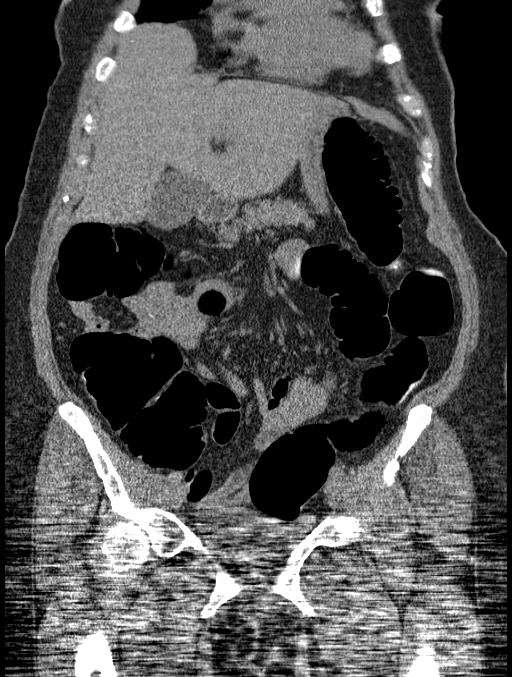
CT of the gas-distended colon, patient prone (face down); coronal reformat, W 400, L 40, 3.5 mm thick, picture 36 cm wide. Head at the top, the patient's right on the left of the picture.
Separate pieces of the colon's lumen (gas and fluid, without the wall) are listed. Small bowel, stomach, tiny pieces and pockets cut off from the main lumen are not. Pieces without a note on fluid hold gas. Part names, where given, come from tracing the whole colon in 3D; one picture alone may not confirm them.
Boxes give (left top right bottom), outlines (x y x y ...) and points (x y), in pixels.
Colon lumen: 10 pieces.
1. Transverse colon near the hepatic flexure, on the patient's right: (58 225 162 298); 3.8 cm wide.
2. Ascending colon near the cecum, on the patient's right: outline (92 333 122 335 136 346 141 340 146 341 146 356 151 362 157 361 155 345 159 339 168 341 180 357 180 366 117 428 102 412 88 386 85 374 94 368 95 361 78 370 72 360 74 341); 4.4 cm wide.
3. Cecum near the ascending colon, on the patient's right: outline (183 373 196 379 201 387 203 417 185 429 199 428 198 440 203 446 196 458 184 466 154 465 143 451 134 453 122 434 135 417 156 406); 3.7 cm wide.
4. Transverse colon, on the patient's right: (201 295 219 311); 1.0 cm wide.
5. Sigmoid colon, near the midline: (251 426 332 516); 4.4 cm wide.
6. Sigmoid colon, on the patient's left: outline (333 247 337 253 349 254 351 262 362 264 367 270 364 277 373 276 381 288 378 293 386 297 385 311 379 317 386 319 388 339 377 353 350 355 344 351 341 342 345 338 337 335 331 314 334 310 345 311 349 305 332 302 341 295 339 290 326 294 320 283 311 285 302 276 308 251); 3.0 cm wide.
7. Transverse colon near the splenic flexure, on the patient's left: outline (342 120 350 120 364 134 365 141 372 138 372 147 379 144 382 153 370 159 385 161 388 175 379 177 378 182 383 185 387 181 383 188 396 189 392 195 400 201 399 207 390 209 400 219 396 225 400 250 386 263 375 262 363 250 361 239 349 229 330 190 323 156 336 139 326 140 326 136); 3.5 cm wide.
8. Sigmoid colon, on the patient's left: outline (375 418 377 421 374 428 368 428 370 430 368 433 370 434 369 437 364 441 361 441 358 445 341 445 339 442 336 442 333 439 329 432 331 428 335 429 336 426 354 426 356 424 360 425 366 420 371 420 372 424 374 425); 1.4 cm wide.
9. Sigmoid colon near the descending colon, on the patient's left: outline (409 340 417 341 422 345 425 369 419 381 411 384 401 402 390 404 386 402 384 394 377 394 370 389 367 382 365 383 366 380 370 380 369 375 370 378 372 377 372 372 375 374 383 367 386 369 388 362 396 355 395 349); 2.3 cm wide; both gas and fluid.
10. Transverse colon, on the patient's left: (389 274 452 334); 3.3 cm wide.